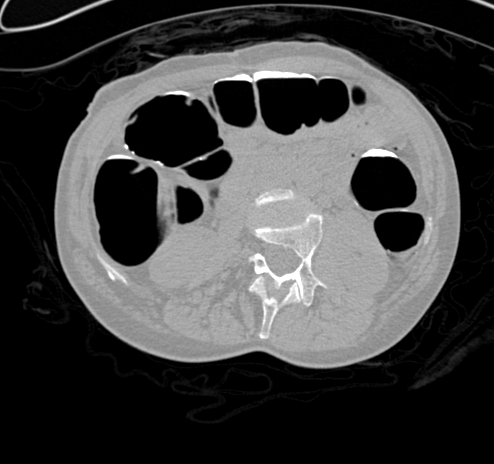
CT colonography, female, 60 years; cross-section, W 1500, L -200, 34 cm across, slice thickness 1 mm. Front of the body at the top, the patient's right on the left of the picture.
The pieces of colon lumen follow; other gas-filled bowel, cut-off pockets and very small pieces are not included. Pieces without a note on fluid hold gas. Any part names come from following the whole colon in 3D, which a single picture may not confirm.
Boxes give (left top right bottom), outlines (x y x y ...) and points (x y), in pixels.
The fluid lies against the front wall of the bowel, so the patient is prone.
Level: about 5 cm above the iliac crests. The open lumen of the colon shows in 8 places.
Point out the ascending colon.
On the patient's right, (94 155 159 265), 4.1 cm wide, a little fluid, tagged bright, near 760 HU, up to 3 mm deep, fluid at (108 155 130 159).
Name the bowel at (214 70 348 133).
Transverse colon, 3.7 cm wide, 10% of it is fluid, tagged (1110 HU), fluid at (227 70 314 84).
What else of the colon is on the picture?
Transverse colon, on the patient's right, (125 91 222 166), 4.3 cm wide, a little fluid, tagged (850 HU), up to 5 mm deep, fluid at (170 91 188 97).
Hepatic flexure, on the patient's right, (177 187 202 222), 1.7 cm wide.
Transverse colon running into the hepatic flexure, on the patient's right, outline (221 150 225 151 231 160 225 171 216 177 209 179 198 178 190 175 184 168 196 162 204 161 209 156), 1.4 cm wide.
Transverse colon, on the patient's left, (351 149 415 210), 3.7 cm wide, fluid fills about 10%, tagged (1970 HU), up to 7 mm deep, fluid at (362 149 396 158).
Transverse colon, on the patient's left, (353 88 364 103), 0.8 cm wide.
Descending colon, on the patient's left, (374 212 423 250), 2.6 cm wide.